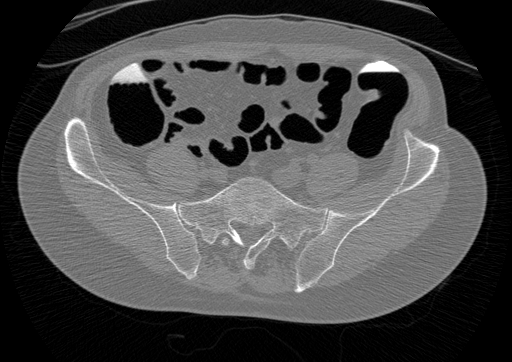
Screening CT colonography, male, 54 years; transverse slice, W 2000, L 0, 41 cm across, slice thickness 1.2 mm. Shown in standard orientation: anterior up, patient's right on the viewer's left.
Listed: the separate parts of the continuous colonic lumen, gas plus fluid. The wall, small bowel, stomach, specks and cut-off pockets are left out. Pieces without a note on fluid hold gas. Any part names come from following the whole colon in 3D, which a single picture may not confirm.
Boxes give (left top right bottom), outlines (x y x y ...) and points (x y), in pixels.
Patient prone (face down): fluid settles along the anterior wall.
Level: about 4 cm below the top of the iliac crests. The open lumen of the colon shows in 2 places.
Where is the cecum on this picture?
On the patient's right, (108 62 163 145), 3.9 cm wide, fluid fills about 20%, tagged bright, near 710 HU, up to 19 mm deep, fluid at (110 62 147 85).
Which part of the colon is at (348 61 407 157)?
Sigmoid colon near the descending colon, 2.9 cm wide, fluid fills about 10%, tagged bright, near 1180 HU, up to 11 mm deep, fluid at (360 61 399 74).